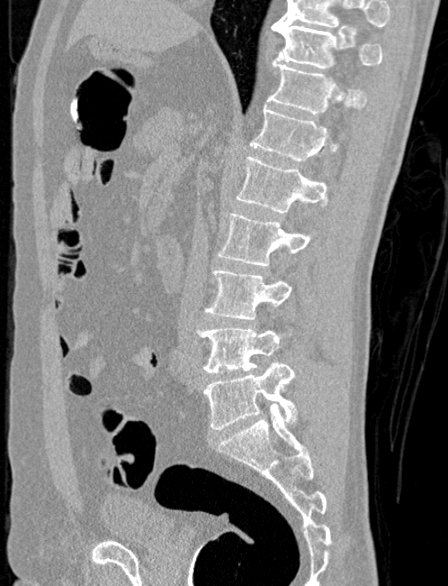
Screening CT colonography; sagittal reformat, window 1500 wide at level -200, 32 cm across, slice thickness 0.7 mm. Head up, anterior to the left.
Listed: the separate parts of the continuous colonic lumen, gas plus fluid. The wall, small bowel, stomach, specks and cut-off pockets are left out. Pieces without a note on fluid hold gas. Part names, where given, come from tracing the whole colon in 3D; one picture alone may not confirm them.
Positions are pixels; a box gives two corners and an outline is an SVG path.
Patient prone (face down): fluid settles along the front wall.
The plane lies 1 cm right of the midline. 5 separate pieces of colon lumen.
Loop of colon at x1=71 y1=72 x2=130 y2=151: 3.6 cm wide, fluid fills about 5%, contrast-tagged, about 840 HU, up to 7 mm deep, fluid at x1=71 y1=97 x2=80 y2=122. Loop of colon at x1=103 y1=411 x2=121 y2=430: 1.1 cm wide. Loop of colon at x1=112 y1=70 x2=132 y2=84: 0.7 cm wide. Loop of colon at outline M129 421H141L146 424L155 443L152 467L144 481L137 487H133L127 482V474L121 464H133L135 456L130 451L118 454L113 442L114 437Z: 2.1 cm wide. Loop of colon at outline M176 465L207 470L248 489L274 507L289 525L298 551V567L288 585L188 582L190 564L208 542L218 541L227 532L248 544L255 541L230 521L228 512L214 514L162 505L156 499V486L164 471Z: 3.7 cm wide, a little fluid, tagged bright, near 700 HU, fluid at x1=187 y1=556 x2=197 y2=582.